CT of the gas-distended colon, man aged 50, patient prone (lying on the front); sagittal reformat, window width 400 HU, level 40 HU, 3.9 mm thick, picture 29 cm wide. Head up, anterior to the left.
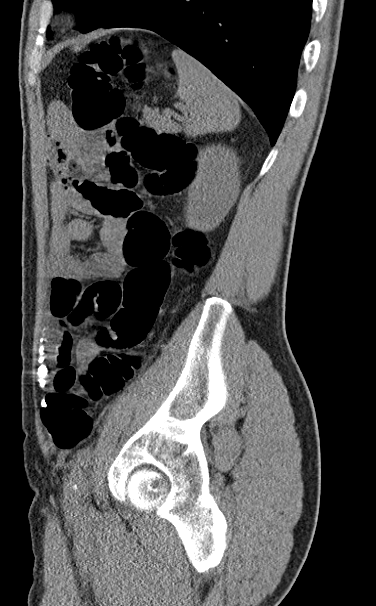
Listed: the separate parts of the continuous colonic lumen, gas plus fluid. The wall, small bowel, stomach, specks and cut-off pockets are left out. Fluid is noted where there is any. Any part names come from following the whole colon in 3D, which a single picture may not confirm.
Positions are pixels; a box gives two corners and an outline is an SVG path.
The plane lies 8 cm left of the midline. 10 separate pieces of colon lumen.
1. Sigmoid colon: outline M50 394L82 399L77 405L70 404L61 408L66 415L75 412L84 413L86 420L90 423L87 432L70 444L58 445L55 441L64 438L51 432L43 421L42 409L52 412L56 408L55 405L48 404L46 401V397Z; 2.0 cm wide; gas-filled; some tagged residue lies along the wall.
2. Transverse colon near the left colic (splenic) flexure: outline M76 64H83L93 73L106 76L104 78L96 74L94 79L110 86L105 89L108 94L113 91L120 94L123 102L121 110L107 122L88 124L74 116L73 93L77 88L70 85L69 79L76 76L72 73Z; 3.0 cm wide.
3. Left colic (splenic) flexure: outline M114 42L119 46V51L116 49L114 53L120 59L121 67L112 73L104 70L100 66V62L97 60L87 61L80 58L85 53H90L95 45L101 46L102 43H104L111 47Z; 1.5 cm wide.
4. Sigmoid colon near the descending colon: outline M110 356L125 362L131 373L128 377L120 374L119 376L122 380L121 386L109 392H106L102 385L97 381L96 385L99 392L93 396L90 392V387L84 380L90 378L95 381L96 378L90 369L91 364L96 360L104 359L111 365L112 361L109 358Z; 1.7 cm wide.
5. Descending colon: x1=119 y1=120 x2=136 y2=132; 0.8 cm wide.
6. Left colic (splenic) flexure: x1=123 y1=47 x2=138 y2=62; 0.7 cm wide.
7. Descending colon: outline M139 128L150 130L157 136L163 134L173 136L185 146L188 144L193 146L194 153L189 161L192 164L191 173L177 190L162 177L168 171L166 167L158 169L142 164L133 156L134 148L124 145L123 137Z; 2.6 cm wide.
8. Descending colon running into the left colic (splenic) flexure: x1=127 y1=66 x2=140 y2=79; 0.8 cm wide.
9. Descending colon: x1=147 y1=176 x2=163 y2=192; 0.9 cm wide.
10. Descending colon: x1=174 y1=232 x2=206 y2=263; 1.6 cm wide.